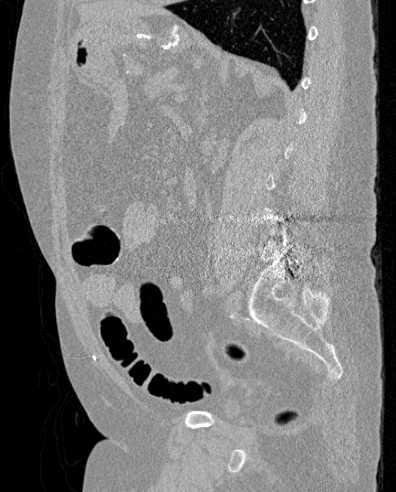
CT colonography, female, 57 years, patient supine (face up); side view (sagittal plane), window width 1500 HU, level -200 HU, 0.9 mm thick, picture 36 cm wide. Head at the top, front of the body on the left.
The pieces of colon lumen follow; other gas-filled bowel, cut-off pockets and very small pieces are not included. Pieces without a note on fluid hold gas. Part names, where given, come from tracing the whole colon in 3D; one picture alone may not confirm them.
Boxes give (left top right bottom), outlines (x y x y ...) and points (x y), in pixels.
The plane lies 4 cm left of the midline. 7 separate pieces of colon lumen.
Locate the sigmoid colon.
Outline (108 317 115 317 120 320 126 332 125 338 132 343 133 348 131 352 136 353 135 358 125 366 121 364 124 361 123 359 117 360 114 358 110 351 110 347 105 343 102 337 101 321), 2.2 cm wide; outline (139 361 142 361 144 365 147 364 150 368 147 376 140 385 134 381 134 377 129 373 131 368), 1.5 cm wide; (140 284 171 340), 2.2 cm wide; outline (156 374 162 375 169 383 177 384 181 382 186 385 189 382 194 382 200 386 205 383 209 386 209 392 206 391 203 386 201 393 202 396 200 398 195 399 194 401 188 401 187 399 181 403 179 401 172 402 169 397 150 393 148 387 152 378), 1.7 cm wide; (229 346 242 358), 0.7 cm wide.
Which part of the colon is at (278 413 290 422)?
Rectum, 0.5 cm wide.
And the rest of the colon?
Transverse colon, (72 226 119 265), 2.8 cm wide.